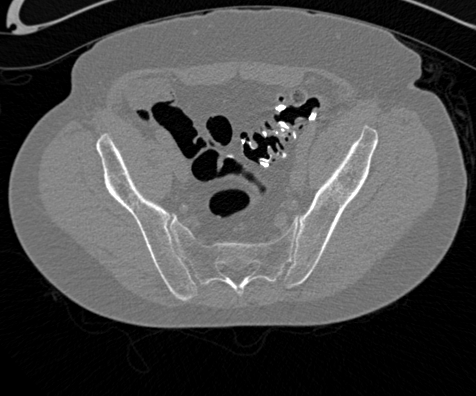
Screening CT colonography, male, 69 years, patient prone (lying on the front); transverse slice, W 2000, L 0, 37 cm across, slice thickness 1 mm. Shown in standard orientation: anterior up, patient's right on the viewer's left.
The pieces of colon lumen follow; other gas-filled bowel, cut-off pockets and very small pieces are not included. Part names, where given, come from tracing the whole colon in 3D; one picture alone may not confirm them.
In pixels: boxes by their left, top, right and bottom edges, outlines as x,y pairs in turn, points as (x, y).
The slice lies about 8 cm below the iliac crests. The open lumen of the colon shows in 4 places.
| Part | Side | Place | Width | Content |
| --- | --- | --- | --- | --- |
| colonic loop | near the midline | outline (208,150,213,150,218,155,215,162,215,170,217,174,221,171,224,165,224,160,227,159,229,155,231,155,231,158,236,164,241,166,240,171,228,172,207,180,197,178,192,171,192,165,200,155) | 1.8 cm | filled with gas |
| colonic loop | near the midline | (l=210, t=190, r=248, b=216) | 1.9 cm | gas-filled, no fluid |
| colonic loop | near the midline | outline (279,124,279,135,277,139,282,148,277,141,274,143,276,151,274,151,270,144,267,144,265,151,268,155,268,158,264,156,259,156,257,158,257,162,245,155,243,140,245,140,247,137,241,137,241,134,243,132,248,138,246,143,250,149,249,150,251,151,255,150,259,146,257,141,253,138,255,133,260,135,264,131,274,131,278,128) | 1.1 cm | about 20% fluid, near 190 HU, up to 9 mm deep, fluid at (l=261, t=127, r=279, b=138) |
| colonic loop | on the patient's left | outline (312,98,315,98,317,100,318,106,313,106,307,117,301,115,296,116,293,119,293,124,289,121,285,121,282,119,277,121,276,120,275,115,279,116,280,113,286,108,289,108,290,106,294,108,299,108,305,104,307,100) | 1.1 cm | gas, with bright residue at its wall |